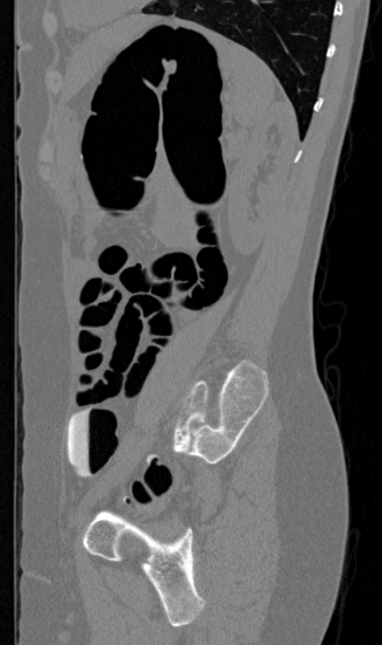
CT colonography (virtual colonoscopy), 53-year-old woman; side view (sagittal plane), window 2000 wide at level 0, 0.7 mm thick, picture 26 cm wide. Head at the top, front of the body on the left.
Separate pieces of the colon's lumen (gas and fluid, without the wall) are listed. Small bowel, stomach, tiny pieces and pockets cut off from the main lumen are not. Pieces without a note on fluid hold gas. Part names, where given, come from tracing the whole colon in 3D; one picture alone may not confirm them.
Pixels: a box is [left, top, right, bottom], an outline [x, y, x, y, ...], a point [x, y].
Patient prone: fluid settles along the anterior wall.
The plane lies 5 cm left of the midline. 4 separate pieces of colon lumen.
Sigmoid colon at [67, 409, 117, 474]: 3.2 cm wide, about 50% fluid, contrast-tagged, about 510 HU, up to 17 mm deep, fluid at [67, 409, 91, 474]. Stretch from the descending colon to the transverse colon at [82, 26, 225, 209]: 4.9 cm wide. Sigmoid colon at [133, 482, 150, 502]: 0.8 cm wide. Sigmoid colon at outline [154, 459, 156, 459, 154, 462, 156, 466, 164, 466, 167, 468, 171, 479, 170, 484, 165, 491, 159, 494, 156, 494, 145, 480, 145, 474]: 1.6 cm wide, gas, with bright residue at its wall.